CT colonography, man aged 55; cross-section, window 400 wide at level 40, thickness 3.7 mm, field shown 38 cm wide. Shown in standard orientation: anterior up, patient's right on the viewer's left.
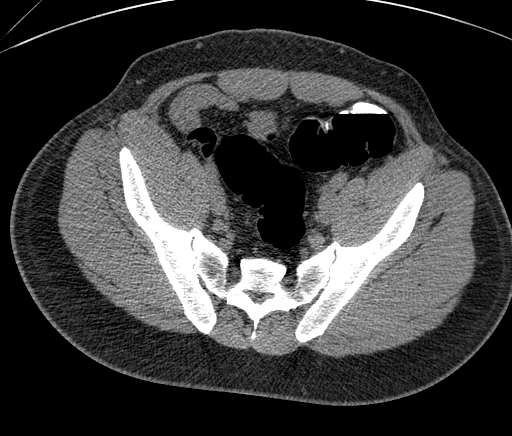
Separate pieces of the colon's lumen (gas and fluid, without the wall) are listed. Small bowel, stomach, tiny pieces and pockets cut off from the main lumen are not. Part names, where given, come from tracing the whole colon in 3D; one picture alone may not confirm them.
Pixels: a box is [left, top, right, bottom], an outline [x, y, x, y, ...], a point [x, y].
Patient prone: fluid settles along the front wall.
Level: about 8 cm below the top of the iliac crests. The open lumen of the colon shows in 2 places.
Sigmoid colon near the rectum, near the midline, at outline [238, 136, 255, 142, 278, 168, 292, 172, 302, 186, 298, 214, 302, 230, 289, 245, 280, 245, 262, 234, 259, 221, 266, 218, 261, 211, 266, 204, 252, 204, 244, 192, 232, 189, 220, 169, 219, 148]: 3.5 cm wide, filled with gas. Sigmoid colon, on the patient's left, at outline [358, 103, 373, 105, 385, 112, 392, 126, 390, 147, 380, 155, 372, 155, 371, 141, 365, 139, 362, 143, 365, 158, 359, 163, 352, 164, 346, 159, 345, 164, 340, 161, 335, 167, 317, 170, 300, 165, 291, 151, 291, 140, 299, 127, 312, 121, 315, 136, 326, 138, 335, 132, 333, 120, 336, 116]: 2.7 cm wide, about 10% fluid, tagged bright, near 810 HU, up to 10 mm deep, fluid at [339, 103, 385, 116].